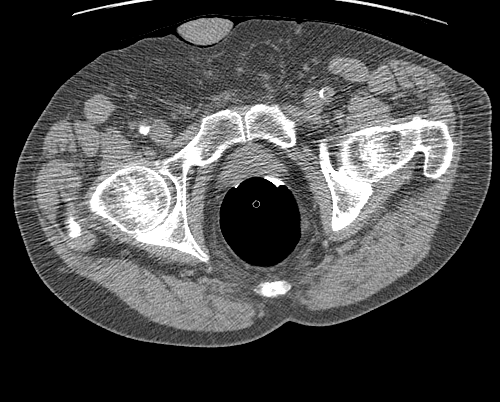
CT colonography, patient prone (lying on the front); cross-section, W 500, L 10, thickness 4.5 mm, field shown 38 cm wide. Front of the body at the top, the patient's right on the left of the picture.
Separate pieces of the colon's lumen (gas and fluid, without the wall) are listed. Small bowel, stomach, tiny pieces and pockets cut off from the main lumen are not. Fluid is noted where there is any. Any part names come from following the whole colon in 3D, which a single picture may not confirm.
Boxes give (left top right bottom), outlines (x y x y ...) and points (x y), in pixels.
Height: about 16 cm below the top of the iliac crests. Colon lumen: one piece.
| Part | Place | Width | Content |
| --- | --- | --- | --- |
| rectum | (221 177 298 263) | 5.8 cm | under 5% fluid, contrast-tagged, about 1050 HU, fluid at (265 177 283 188) |